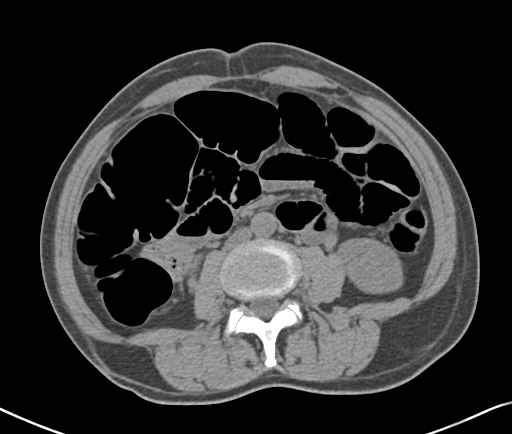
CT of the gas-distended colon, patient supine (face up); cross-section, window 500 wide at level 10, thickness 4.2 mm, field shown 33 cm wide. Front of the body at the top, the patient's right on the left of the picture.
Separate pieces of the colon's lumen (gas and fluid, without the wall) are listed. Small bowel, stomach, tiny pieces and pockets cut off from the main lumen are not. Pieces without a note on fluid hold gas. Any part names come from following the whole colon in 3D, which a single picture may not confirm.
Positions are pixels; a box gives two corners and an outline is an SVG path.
Level: about 4 cm above the top of the iliac crests. Colon lumen: 6 pieces.
| Part | Side | Place | Width |
| --- | --- | --- | --- |
| colonic loop | on the patient's right | outline M157 116L173 118L196 143L181 202H175L169 195L162 200L175 213V221L161 236L149 230L146 240L140 238V230L134 226L126 245L99 261L87 262L79 253V242L109 238L79 223L83 205L97 185L113 203H119L115 190L102 176L103 167L108 165L115 172L116 147L141 123Z | 4.7 cm |
| colonic loop | on the patient's right | x1=98 y1=256 x2=127 y2=274 | 0.7 cm |
| colonic loop | on the patient's right | outline M138 259L164 271L169 277L171 288L166 299L151 308L141 322L130 324L113 315L105 295Z | 2.9 cm |
| colonic loop | near the midline | x1=175 y1=92 x2=277 y2=162 | 3.4 cm |
| colonic loop | on the patient's left | x1=392 y1=226 x2=416 y2=249 | 0.9 cm |
| colonic loop | on the patient's left | x1=407 y1=213 x2=422 y2=225 | 0.7 cm |